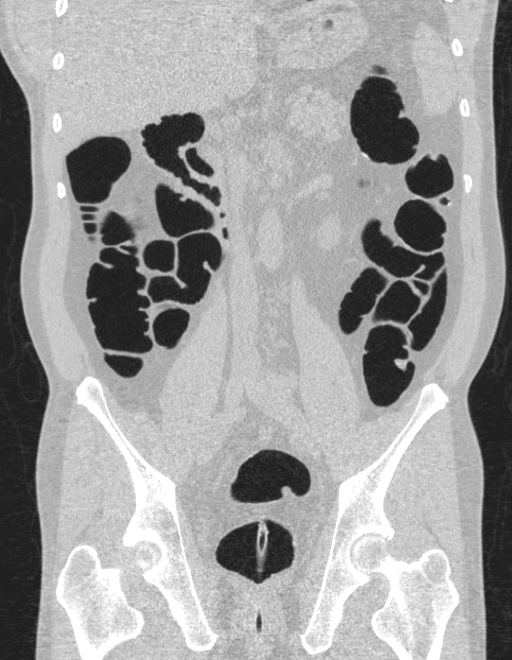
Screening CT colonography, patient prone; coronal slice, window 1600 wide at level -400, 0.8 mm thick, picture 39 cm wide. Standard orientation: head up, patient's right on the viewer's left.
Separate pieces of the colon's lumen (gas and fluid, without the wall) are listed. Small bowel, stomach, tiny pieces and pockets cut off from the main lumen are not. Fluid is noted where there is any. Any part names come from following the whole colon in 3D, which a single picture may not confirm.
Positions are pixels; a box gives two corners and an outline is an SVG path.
The open lumen of the colon shows in 10 places.
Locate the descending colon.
On the patient's left, x1=351 y1=77 x2=418 y2=162, 3.6 cm wide; descending colon near the sigmoid colon, on the patient's left, x1=363 y1=326 x2=413 y2=404, 2.8 cm wide; on the patient's left, x1=395 y1=199 x2=444 y2=250, 3.2 cm wide; on the patient's left, x1=406 y1=155 x2=452 y2=196, 2.6 cm wide.
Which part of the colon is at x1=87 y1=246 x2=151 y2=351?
Ascending colon near the cecum, 3.6 cm wide.
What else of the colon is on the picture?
Right colic (hepatic) flexure, on the patient's right, x1=67 y1=137 x2=130 y2=202, 3.6 cm wide.
Ascending colon, on the patient's right, x1=101 y1=212 x2=132 y2=244, 1.9 cm wide.
Cecum-ascending junction, on the patient's right, outline M106 354L110 357L111 355H116L117 357L139 359L141 364L134 375L123 376L119 374L105 360Z, 1.5 cm wide.
Rectum, near the midline, outline M268 521L281 526L290 536L292 556L287 567L270 573L260 582H255L253 578L228 569L218 561V546L227 535L237 528L257 523L255 570L260 578L264 571L269 542Z, 2.7 cm wide.
Rectum near the sigmoid colon, near the midline, x1=232 y1=451 x2=309 y2=501, 3.3 cm wide.